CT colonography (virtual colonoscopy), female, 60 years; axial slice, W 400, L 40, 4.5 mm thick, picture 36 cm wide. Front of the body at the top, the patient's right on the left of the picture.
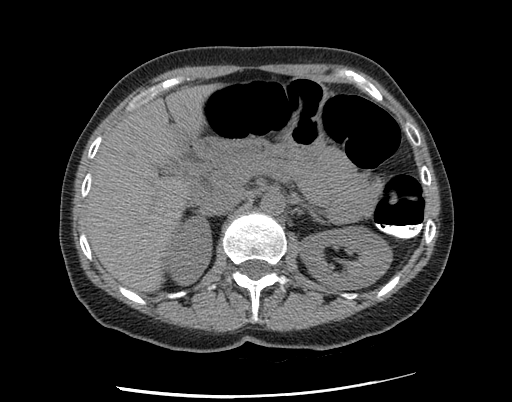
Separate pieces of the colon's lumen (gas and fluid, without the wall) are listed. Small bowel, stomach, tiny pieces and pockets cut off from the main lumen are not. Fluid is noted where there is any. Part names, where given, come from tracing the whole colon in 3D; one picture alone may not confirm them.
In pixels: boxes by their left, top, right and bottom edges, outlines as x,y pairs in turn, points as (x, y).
Position: supine (lying on the back), as the fluid layers on the posterior side.
The slice lies about 11 cm above the top of the iliac crests. 4 separate pieces of colon lumen.
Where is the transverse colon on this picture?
Transverse colon running into the right colic (hepatic) flexure, near the midline, (l=210, t=83, r=288, b=136), 3.3 cm wide; on the patient's left, (l=326, t=97, r=399, b=167), 3.4 cm wide.
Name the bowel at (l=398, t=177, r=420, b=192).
Descending colon, 0.8 cm wide.
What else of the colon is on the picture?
Descending colon near the splenic flexure, on the patient's left, (l=375, t=202, r=422, b=237), 2.4 cm wide, 35% of it is fluid, contrast-tagged, about 680 HU, up to 12 mm deep, fluid at (l=376, t=221, r=422, b=237).